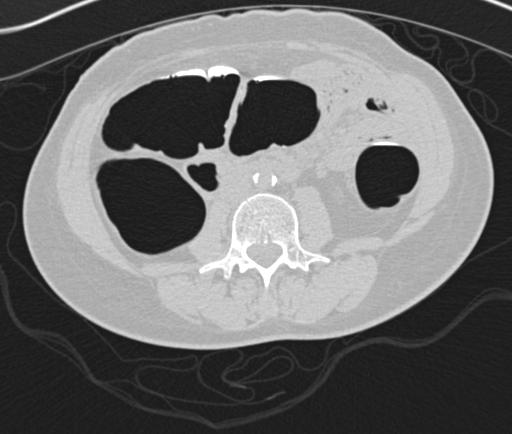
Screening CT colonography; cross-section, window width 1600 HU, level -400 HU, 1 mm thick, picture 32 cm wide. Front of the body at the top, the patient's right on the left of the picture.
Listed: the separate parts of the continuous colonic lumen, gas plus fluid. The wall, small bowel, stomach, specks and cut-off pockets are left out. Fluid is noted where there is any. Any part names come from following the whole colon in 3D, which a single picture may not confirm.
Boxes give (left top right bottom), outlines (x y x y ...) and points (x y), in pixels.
Patient prone (lying on the front): fluid settles along the anterior wall.
Level: about 5 cm above the iliac crests. The open lumen of the colon shows in 4 places.
1. Ascending colon near the hepatic flexure, on the patient's right: (97 159 204 253); 5.2 cm wide.
2. Transverse colon near the hepatic flexure, on the patient's right: (103 66 238 157); 4.6 cm wide; about 5% fluid, tagged bright, near 970 HU, fluid at (171 66 236 81).
3. Transverse colon, near the midline: (229 76 318 155); 4.0 cm wide; a little fluid, tagged (690 HU), up to 4 mm deep, fluid at (253 76 282 82).
4. Descending colon, on the patient's left: (356 141 418 207); 3.5 cm wide; under 5% fluid, tagged bright, near 570 HU, up to 3 mm deep, fluid at (373 141 394 145).